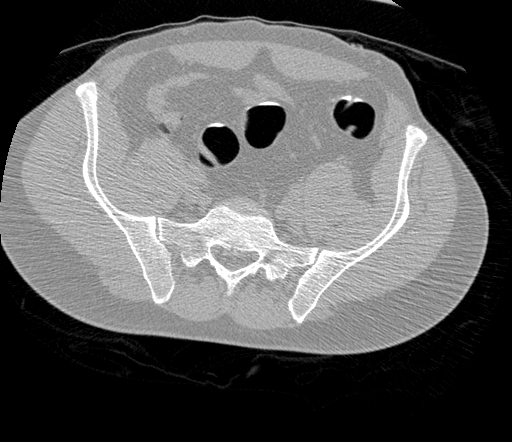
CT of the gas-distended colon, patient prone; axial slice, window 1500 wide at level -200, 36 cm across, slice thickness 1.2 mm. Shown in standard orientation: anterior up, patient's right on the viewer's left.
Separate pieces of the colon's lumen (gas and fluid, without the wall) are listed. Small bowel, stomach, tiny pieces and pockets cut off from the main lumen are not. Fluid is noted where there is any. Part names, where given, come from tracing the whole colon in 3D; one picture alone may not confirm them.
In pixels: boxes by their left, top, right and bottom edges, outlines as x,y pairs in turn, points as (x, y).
Level: about 6 cm below the iliac crests. The open lumen of the colon shows in 3 places.
Sigmoid colon, near the midline, at (l=203, t=127, r=238, b=163): 1.9 cm wide, gas-filled; some tagged residue lies along the wall. Sigmoid colon, near the midline, at (l=245, t=101, r=284, b=147): 2.3 cm wide, 5% of it is fluid, contrast-tagged, about 800 HU, up to 4 mm deep, fluid at (l=260, t=101, r=277, b=105). Sigmoid colon, on the patient's left, at (l=334, t=97, r=373, b=137): 1.9 cm wide, about 5% fluid, tagged bright, near 560 HU, up to 4 mm deep, fluid at (l=344, t=97, r=362, b=102).
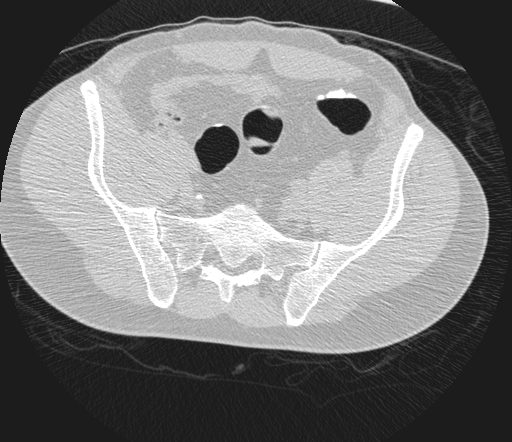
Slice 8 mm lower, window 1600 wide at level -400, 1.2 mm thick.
The open lumen of the colon shows in 3 places.
Sigmoid colon, on the patient's right, at (l=195, t=126, r=238, b=173): 2.6 cm wide. Sigmoid colon, near the midline, at (l=243, t=110, r=281, b=141): 1.7 cm wide. Sigmoid colon, on the patient's left, at (l=317, t=90, r=369, b=133): 2.4 cm wide, 15% of it is fluid, tagged bright, near 1080 HU, up to 8 mm deep, fluid at (l=319, t=90, r=355, b=100).
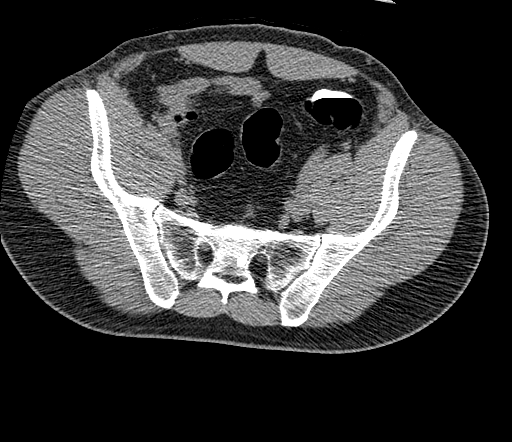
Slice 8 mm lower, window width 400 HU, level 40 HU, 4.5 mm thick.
Colon lumen: 3 pieces.
Sigmoid colon, on the patient's right, at (l=193, t=131, r=232, b=176): 1.9 cm wide. Sigmoid colon, near the midline, at (l=243, t=109, r=280, b=165): 2.2 cm wide. Sigmoid colon, on the patient's left, at (l=313, t=90, r=359, b=127): 1.6 cm wide, fluid fills about 25%, tagged bright, near 1240 HU, up to 8 mm deep, fluid at (l=313, t=90, r=351, b=100).